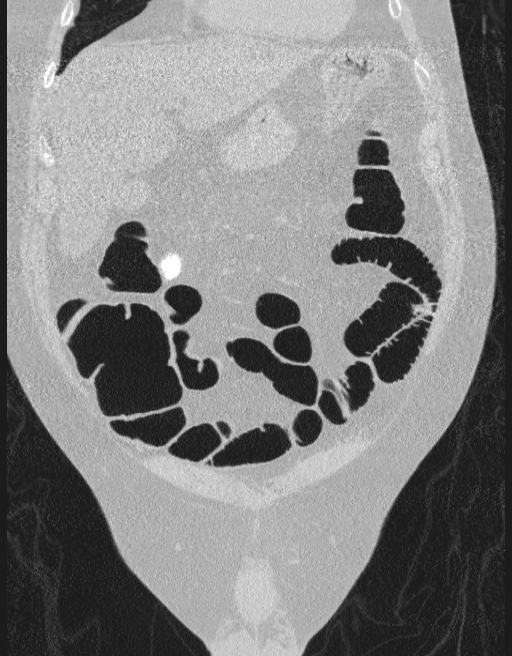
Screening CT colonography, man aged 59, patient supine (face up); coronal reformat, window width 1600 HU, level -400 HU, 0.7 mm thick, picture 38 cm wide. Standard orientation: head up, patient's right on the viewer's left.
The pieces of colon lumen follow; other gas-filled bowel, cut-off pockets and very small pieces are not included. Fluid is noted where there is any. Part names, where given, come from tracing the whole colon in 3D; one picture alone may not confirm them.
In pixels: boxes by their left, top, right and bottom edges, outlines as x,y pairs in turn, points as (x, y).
6 separate pieces of colon lumen.
1. Colonic loop, on the patient's right: outline (75,300,79,300,83,303,75,310,74,313,63,325,61,331,59,328,57,315,62,306,70,301); 1.0 cm wide.
2. Colonic loop, on the patient's right: (l=69, t=304, r=181, b=415); 5.0 cm wide.
3. Colonic loop, on the patient's right: outline (131,222,140,224,143,228,144,232,140,236,134,233,131,236,146,243,143,252,159,275,160,285,151,292,113,289,114,280,99,273,106,250,117,240,116,231); 3.1 cm wide.
4. Colonic loop, on the patient's right: (l=160, t=255, r=181, b=278); 1.6 cm wide; filled with fluid, tagged (530 HU).
5. Colonic loop, on the patient's left: (l=346, t=169, r=403, b=233); 3.0 cm wide.
6. Colonic loop, on the patient's left: (l=359, t=140, r=388, b=165); 1.8 cm wide.